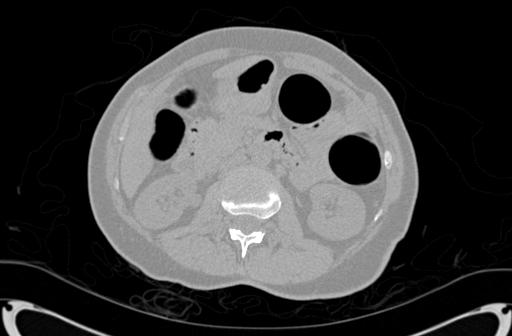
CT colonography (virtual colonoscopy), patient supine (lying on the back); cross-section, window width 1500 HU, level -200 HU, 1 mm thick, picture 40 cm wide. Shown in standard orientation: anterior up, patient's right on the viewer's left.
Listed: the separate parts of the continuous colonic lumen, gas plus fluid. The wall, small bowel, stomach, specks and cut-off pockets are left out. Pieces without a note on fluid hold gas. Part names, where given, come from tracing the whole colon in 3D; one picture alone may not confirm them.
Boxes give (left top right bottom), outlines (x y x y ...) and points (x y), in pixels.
Level: about 7 cm above the iliac crests. Colon lumen: 4 pieces.
1. Hepatic flexure, on the patient's right: (150 110 184 159); 2.2 cm wide.
2. Hepatic flexure, on the patient's right: (176 90 193 106); 1.1 cm wide.
3. Transverse colon, on the patient's left: (279 74 330 122); 3.6 cm wide.
4. Descending colon, on the patient's left: (329 135 379 183); 3.5 cm wide.
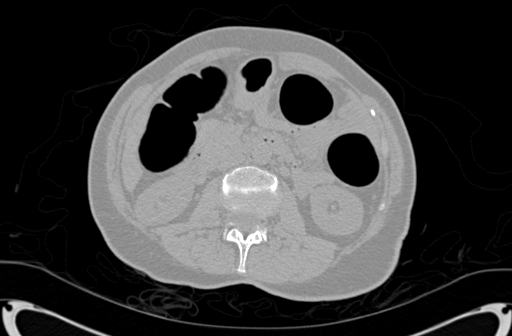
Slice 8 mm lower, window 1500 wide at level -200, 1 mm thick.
Colon lumen: 3 pieces.
1. Transverse colon running into the hepatic flexure, on the patient's right: outline (209 67 223 73 225 85 211 108 196 113 197 118 192 121 194 139 186 154 163 170 147 168 139 148 153 108 157 104 171 108 163 98 164 93 190 74 202 79 202 70); 3.7 cm wide.
2. Transverse colon, on the patient's left: (280 74 332 124); 3.7 cm wide.
3. Descending colon, on the patient's left: (328 134 378 185); 3.6 cm wide.
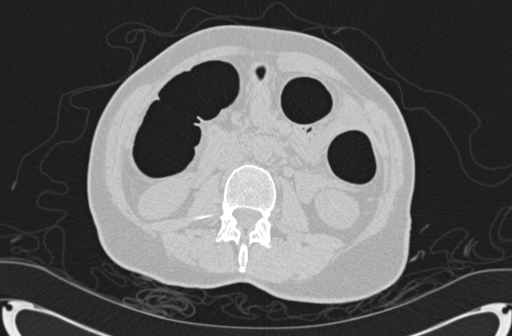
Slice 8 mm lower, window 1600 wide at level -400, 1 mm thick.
The open lumen of the colon shows in 3 places.
1. Transverse colon running into the hepatic flexure, on the patient's right: outline (209 61 228 63 234 68 238 78 235 97 213 117 195 117 199 121 192 124 199 128 200 136 183 169 158 177 144 173 134 159 133 148 151 104 160 99 159 92 174 77); 4.6 cm wide.
2. Transverse colon, on the patient's left: (281 77 331 123); 3.5 cm wide.
3. Descending colon, on the patient's left: (328 131 375 183); 3.5 cm wide.